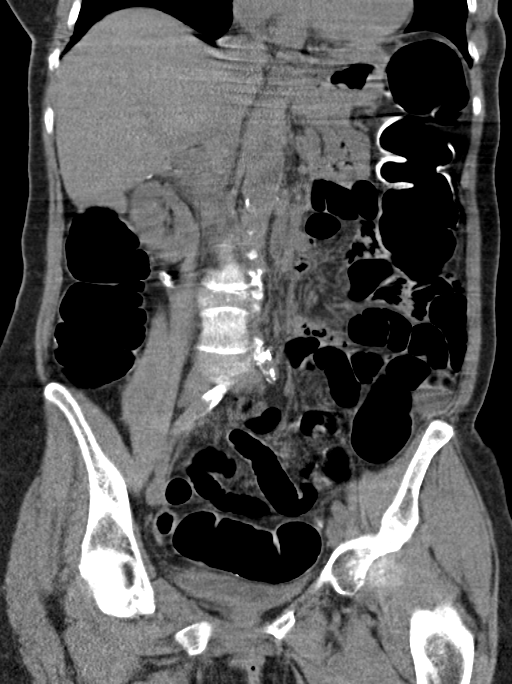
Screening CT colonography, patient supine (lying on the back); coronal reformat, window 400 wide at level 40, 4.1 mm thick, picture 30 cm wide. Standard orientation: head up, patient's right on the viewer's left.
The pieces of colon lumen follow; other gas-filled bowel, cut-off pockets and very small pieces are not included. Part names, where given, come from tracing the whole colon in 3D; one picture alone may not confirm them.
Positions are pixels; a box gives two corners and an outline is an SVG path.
The open lumen of the colon shows in 6 places.
| Part | Side | Place | Width | Content |
| --- | --- | --- | --- | --- |
| ascending colon near the hepatic flexure | on the patient's right | x1=56 y1=212 x2=148 y2=383 | 3.9 cm | no fluid |
| sigmoid colon | near the midline | outline M196 513L213 517V538L223 520L266 532L280 565L283 550L279 530L287 524L312 528L319 539L318 552L309 566L294 577L273 582L246 577L179 551L174 541L176 532L187 517Z | 2.7 cm | gas only |
| sigmoid colon | near the midline | x1=199 y1=452 x2=224 y2=469 | 0.8 cm | no fluid |
| junction of the sigmoid and descending colon | on the patient's left | x1=353 y1=384 x2=409 y2=460 | 3.0 cm | filled with gas |
| transverse colon | on the patient's left | x1=380 y1=120 x2=456 y2=278 | 3.7 cm | gas-filled; some tagged residue lies along the wall |
| left colic (splenic) flexure | on the patient's left | x1=388 y1=41 x2=466 y2=111 | 3.6 cm | gas-filled, no fluid |